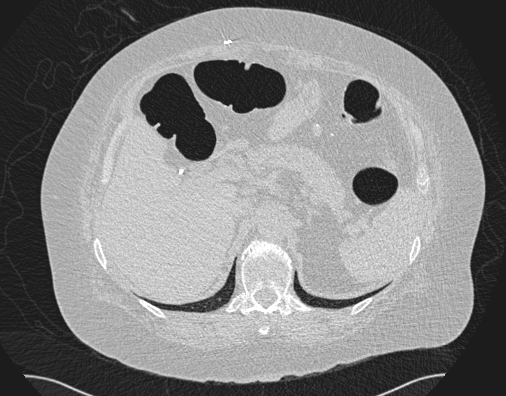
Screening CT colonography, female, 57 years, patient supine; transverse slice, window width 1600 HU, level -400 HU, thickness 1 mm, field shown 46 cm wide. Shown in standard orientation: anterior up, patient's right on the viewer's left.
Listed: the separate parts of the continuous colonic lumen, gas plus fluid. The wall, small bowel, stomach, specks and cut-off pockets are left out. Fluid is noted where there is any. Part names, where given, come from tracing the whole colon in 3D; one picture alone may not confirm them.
Positions are pixels; a box gives two corners and an outline is an SVG path.
The slice lies about 14 cm above the top of the iliac crests. The open lumen of the colon shows in 4 places.
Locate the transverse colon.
On the patient's right, outline M173 73L184 79L204 114L203 118L213 129L215 143L211 153L203 159L186 157L176 145L177 135L163 136L157 130L161 123H149L141 109L143 96L161 77Z, 4.1 cm wide; near the midline, x1=194 y1=60 x2=285 y2=112, 3.8 cm wide; on the patient's left, x1=344 y1=80 x2=380 y2=122, 2.9 cm wide.
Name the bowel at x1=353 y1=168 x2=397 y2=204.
Descending colon near the left colic (splenic) flexure, 3.2 cm wide.